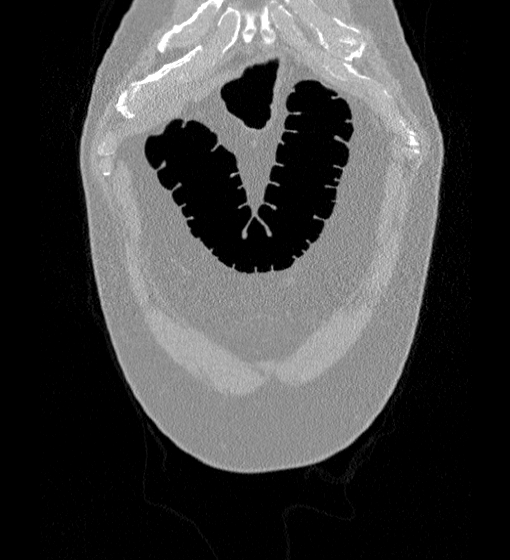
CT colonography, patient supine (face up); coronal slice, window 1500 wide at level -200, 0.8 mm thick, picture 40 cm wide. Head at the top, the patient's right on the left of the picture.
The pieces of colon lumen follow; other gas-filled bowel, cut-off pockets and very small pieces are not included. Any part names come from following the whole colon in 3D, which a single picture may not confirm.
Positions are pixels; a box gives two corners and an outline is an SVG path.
One piece of colon lumen.
1. Transverse colon near the hepatic flexure, across the midline: outline M302 81L336 93L330 98L343 99L350 113L343 121L352 127L348 140L332 138L348 149L346 163L332 165L341 170L332 179L336 185H323L335 188L334 203L328 217L312 215L323 225L314 241L305 240L308 247L299 256H291L289 266L274 269L271 263L269 270L254 265L241 271L192 233L187 221L194 216H185L187 204L178 205L172 195L182 183L171 188L161 183L158 171L166 161L154 168L146 142L174 120H181V128L189 121L207 128L216 137L209 151L221 145L235 159L237 171L228 176L238 175L236 188L245 192V202L236 208L250 209L241 239L253 218L270 238L258 210L278 208L264 198L268 184L280 185L270 175L274 166L285 165L276 161L283 133L298 132L285 121L302 112L289 111L286 103Z; 4.1 cm wide; gas-filled, no fluid.